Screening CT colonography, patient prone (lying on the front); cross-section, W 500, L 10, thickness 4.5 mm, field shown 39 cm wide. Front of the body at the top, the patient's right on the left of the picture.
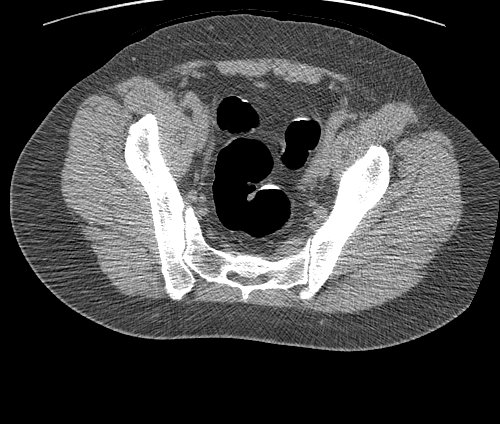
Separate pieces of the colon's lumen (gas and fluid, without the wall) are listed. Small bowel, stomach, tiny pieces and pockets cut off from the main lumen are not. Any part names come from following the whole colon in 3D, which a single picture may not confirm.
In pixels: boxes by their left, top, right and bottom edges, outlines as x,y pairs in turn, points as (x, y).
The slice lies about 9 cm below the top of the iliac crests. The open lumen of the colon shows in 3 places.
1. Rectum near the sigmoid colon, near the midline: (l=214, t=139, r=288, b=234); 3.1 cm wide; gas, with bright residue at its wall.
2. Sigmoid colon, near the midline: (l=218, t=97, r=256, b=131); 2.0 cm wide; filled with gas.
3. Sigmoid colon, on the patient's left: (l=284, t=121, r=318, b=166); 2.1 cm wide; gas, with bright residue at its wall.
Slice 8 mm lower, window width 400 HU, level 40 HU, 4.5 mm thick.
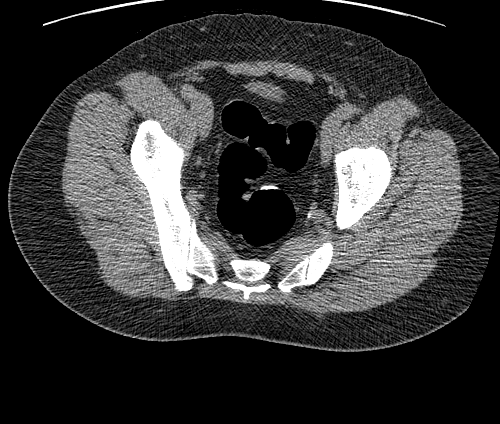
The open lumen of the colon shows in 2 places.
1. Rectum near the sigmoid colon, near the midline: outline (232,145,252,151,264,163,260,173,242,177,245,186,238,194,242,203,248,203,256,192,279,191,292,207,290,225,263,243,249,241,242,231,230,230,218,215,224,184,220,166); 3.5 cm wide; gas-filled; some tagged residue lies along the wall.
2. Sigmoid colon, near the midline: outline (235,102,242,102,256,109,267,125,282,127,285,146,292,141,290,127,299,123,310,126,313,137,302,165,293,171,278,166,273,162,266,146,252,144,249,133,243,137,224,128,223,112); 2.5 cm wide; no fluid.
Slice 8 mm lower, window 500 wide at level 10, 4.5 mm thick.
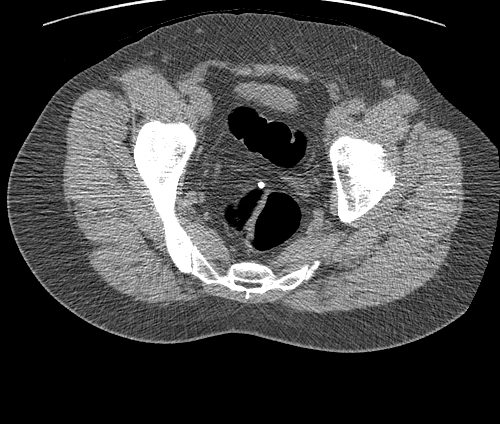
Colon lumen: 2 pieces.
1. Sigmoid colon, near the midline: outline (242,109,252,111,257,118,264,119,266,125,275,122,285,126,290,134,288,139,290,145,296,142,297,136,300,136,304,142,301,156,289,163,276,163,259,150,250,149,243,136,237,137,234,134,230,123,233,114); 2.5 cm wide; gas-filled, no fluid.
2. Rectum, near the midline: (l=255, t=193, r=299, b=248); 2.8 cm wide; no fluid.